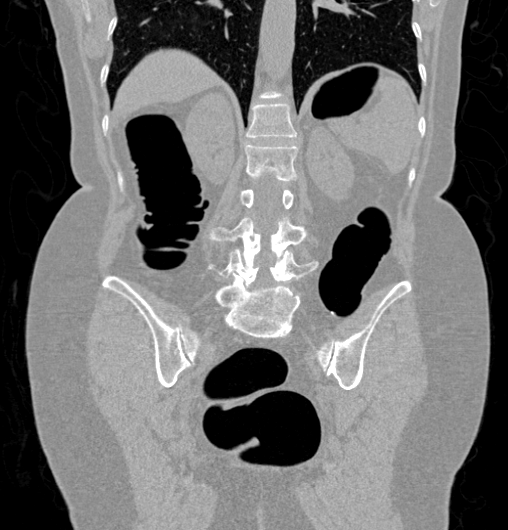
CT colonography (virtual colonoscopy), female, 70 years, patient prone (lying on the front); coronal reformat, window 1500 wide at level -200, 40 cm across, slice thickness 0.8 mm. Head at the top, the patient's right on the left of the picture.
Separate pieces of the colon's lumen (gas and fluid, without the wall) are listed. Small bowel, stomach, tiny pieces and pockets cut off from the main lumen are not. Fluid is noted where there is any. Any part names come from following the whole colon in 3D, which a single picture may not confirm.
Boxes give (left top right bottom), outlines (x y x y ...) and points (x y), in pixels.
4 separate pieces of colon lumen.
| Part | Side | Place | Width |
| --- | --- | --- | --- |
| ascending colon near the right colic (hepatic) flexure | on the patient's right | outline (149 115 165 116 173 122 188 154 190 172 199 183 200 201 193 207 201 208 205 201 208 203 201 219 185 222 197 225 194 237 175 239 187 244 186 247 149 250 185 254 178 265 164 269 151 267 144 259 146 247 138 229 148 230 154 225 145 220 146 215 153 213 147 210 146 197 141 194 139 169 132 159 126 134 131 120) | 4.2 cm |
| rectum near the sigmoid colon | across the midline | (203 391 320 465) | 4.9 cm |
| sigmoid colon | near the midline | (204 348 286 397) | 3.4 cm |
| descending colon near the sigmoid colon | on the patient's left | outline (368 208 375 208 385 216 390 231 389 246 362 285 357 306 346 315 338 315 325 305 320 295 321 272 333 258 339 234 350 225 362 228 365 225 358 216) | 3.7 cm |